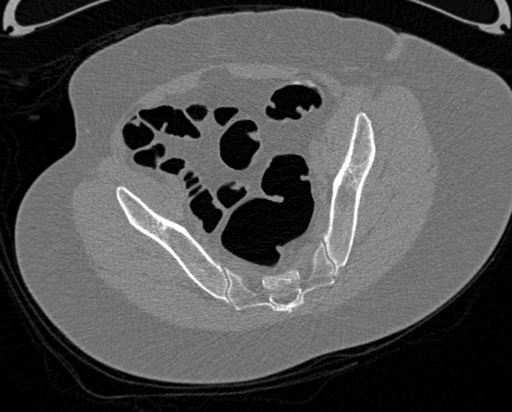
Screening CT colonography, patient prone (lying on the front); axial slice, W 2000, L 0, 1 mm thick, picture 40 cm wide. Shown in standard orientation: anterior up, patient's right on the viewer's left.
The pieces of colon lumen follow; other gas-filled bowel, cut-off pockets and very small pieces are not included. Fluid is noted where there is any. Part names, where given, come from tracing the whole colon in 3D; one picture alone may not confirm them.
Positions are pixels; a box gives two corners and an outline is an SVG path.
The slice lies about 7 cm below the iliac crests. Colon lumen: 3 pieces.
| Part | Side | Place | Width | Content |
| --- | --- | --- | --- | --- |
| sigmoid colon | near the midline | x1=220 y1=120 x2=258 y2=169 | 2.5 cm | gas |
| sigmoid colon near the rectum | near the midline | outline M285 155L300 156L307 167V173L300 174L299 179L309 183L312 212L304 231L274 246L279 255L277 260L260 264L227 249L222 234L241 205L254 199L284 201L282 195L267 194L262 179L273 159Z | 4.1 cm | gas |
| sigmoid colon | on the patient's left | outline M296 81L309 82L311 84L305 83L304 86L314 90L318 94L320 98L318 106L316 107L312 103L306 109L300 104L297 105L294 110L300 115L298 118L285 116L276 119L269 115L266 112L267 107L272 109L276 107V104L271 99L274 93L286 86H291Z | 1.9 cm | 5% of it is fluid, tagged (310 HU), up to 5 mm deep, fluid at x1=293 y1=81 x2=307 y2=86 |